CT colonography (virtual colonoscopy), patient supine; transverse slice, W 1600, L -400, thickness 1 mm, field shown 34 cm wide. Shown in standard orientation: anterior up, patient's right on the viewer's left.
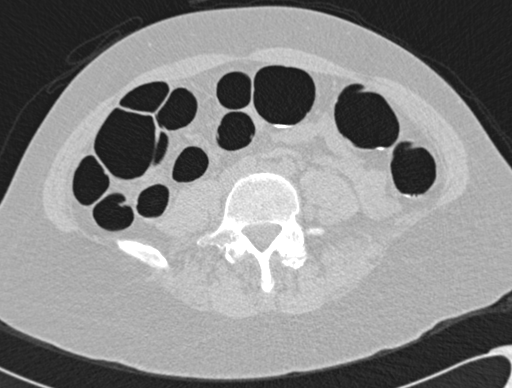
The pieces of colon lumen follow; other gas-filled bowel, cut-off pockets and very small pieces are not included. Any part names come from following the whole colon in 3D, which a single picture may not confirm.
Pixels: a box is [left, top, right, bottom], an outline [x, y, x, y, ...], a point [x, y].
The slice lies at the top of the iliac crests. The open lumen of the colon shows in 4 places.
1. Cecum, on the patient's right: [95, 109, 166, 178]; 3.8 cm wide; gas-filled, no fluid.
2. Transverse colon, near the midline: [254, 66, 314, 123]; 3.7 cm wide; gas-filled; some tagged residue lies along the wall.
3. Transverse colon, on the patient's left: [335, 85, 398, 147]; 3.5 cm wide; gas-filled, no fluid.
4. Junction of the sigmoid and descending colon, on the patient's left: [391, 143, 434, 193]; 2.8 cm wide; gas-filled, no fluid.